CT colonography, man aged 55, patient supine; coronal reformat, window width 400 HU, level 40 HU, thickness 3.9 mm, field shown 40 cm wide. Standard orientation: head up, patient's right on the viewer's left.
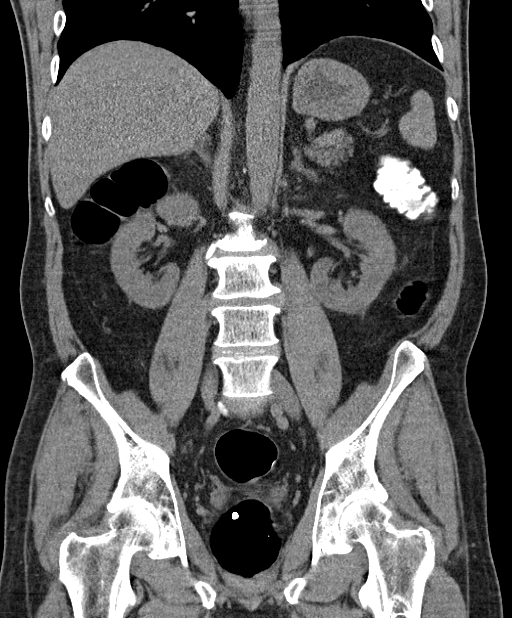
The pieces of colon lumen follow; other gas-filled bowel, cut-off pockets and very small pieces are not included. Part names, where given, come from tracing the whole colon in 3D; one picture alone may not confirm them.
Positions are pixels; a box gives two corners and an outline is an SVG path.
The open lumen of the colon shows in 7 places.
Ascending colon near the hepatic flexure, on the patient's right, at x1=73 y1=203 x2=117 y2=240: 2.6 cm wide, filled with gas. Hepatic flexure, on the patient's right, at outline M142 161L157 165L165 177L164 189L152 201L146 205L133 201V211L122 214L92 196V189L102 180H109L124 194L113 179V174L121 172L129 164Z: 3.1 cm wide, gas-filled, no fluid. Rectum, near the midline, at outline M248 502H255L265 510L263 515L267 522L263 529L266 535L264 542L270 545L274 543L277 550L273 560L267 565L255 568L251 574H243L222 563L213 543L215 533L226 515L231 513L230 519L237 527L240 517L236 511L240 505Z: 3.5 cm wide, gas-filled; some tagged residue lies along the wall. Upper rectum or lowest sigmoid colon, near the midline, at x1=216 y1=431 x2=275 y2=480: 3.6 cm wide, gas-filled, no fluid. Descending colon, on the patient's left, at outline M384 158L407 163L417 179L413 191L422 190L434 194L435 200L430 212H418L414 216H409L404 210L385 200L384 194L375 186L378 171L384 165Z: 2.8 cm wide, fluid-filled, almost no gas, tagged bright, near 430 HU. Descending colon, on the patient's left, at x1=399 y1=301 x2=415 y2=312: 0.7 cm wide, no fluid. Descending colon, on the patient's left, at x1=403 y1=289 x2=422 y2=303: 1.0 cm wide, no fluid.